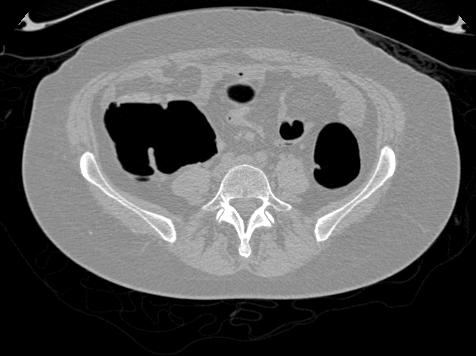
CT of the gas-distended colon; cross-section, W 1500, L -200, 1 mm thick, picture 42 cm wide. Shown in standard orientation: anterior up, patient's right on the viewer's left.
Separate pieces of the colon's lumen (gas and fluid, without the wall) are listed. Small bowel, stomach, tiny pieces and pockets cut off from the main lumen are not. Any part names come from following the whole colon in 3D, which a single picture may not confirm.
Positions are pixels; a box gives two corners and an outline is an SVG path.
Patient prone: fluid settles along the anterior wall.
Height: about 2 cm below the top of the iliac crests. Colon lumen: 3 pieces.
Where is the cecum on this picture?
On the patient's right, x1=104 y1=93 x2=216 y2=175, 5.2 cm wide, 10% of it is fluid, untagged (60 HU), up to 14 mm deep, fluid at x1=116 y1=93 x2=183 y2=108.
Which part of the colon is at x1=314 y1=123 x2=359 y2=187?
Sigmoid-descending junction, 3.7 cm wide, no fluid.
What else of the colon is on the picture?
Sigmoid colon, near the midline, x1=229 y1=86 x2=252 y2=101, 1.4 cm wide, no fluid.